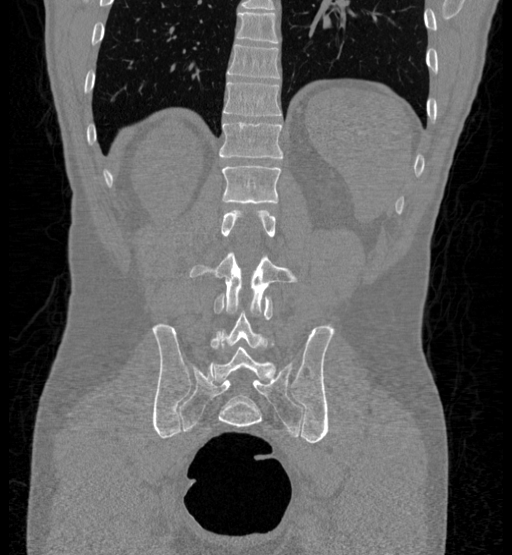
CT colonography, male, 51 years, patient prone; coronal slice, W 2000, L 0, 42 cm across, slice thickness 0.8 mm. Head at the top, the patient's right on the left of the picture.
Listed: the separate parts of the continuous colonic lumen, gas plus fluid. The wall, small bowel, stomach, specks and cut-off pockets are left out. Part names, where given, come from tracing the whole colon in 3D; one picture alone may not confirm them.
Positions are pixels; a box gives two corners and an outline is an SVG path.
The open lumen of the colon shows in one place.
| Part | Side | Place | Width | Content |
| --- | --- | --- | --- | --- |
| rectum near the sigmoid colon | across the midline | x1=184 y1=433 x2=290 y2=534 | 6.5 cm | no fluid |